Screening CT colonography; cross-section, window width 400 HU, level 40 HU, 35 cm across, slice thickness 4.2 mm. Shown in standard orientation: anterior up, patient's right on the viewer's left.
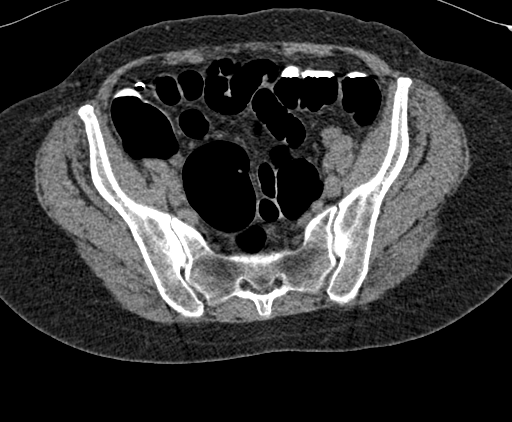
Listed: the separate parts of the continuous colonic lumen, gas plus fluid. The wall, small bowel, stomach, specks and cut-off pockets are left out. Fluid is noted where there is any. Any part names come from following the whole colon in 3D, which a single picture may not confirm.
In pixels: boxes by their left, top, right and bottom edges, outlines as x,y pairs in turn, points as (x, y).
Position: prone, as the fluid layers on the anterior side.
The slice lies about 6 cm below the top of the iliac crests. 6 separate pieces of colon lumen.
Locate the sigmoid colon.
Sigmoid colon near the rectum, near the midline, (l=183, t=143, r=254, b=228), 3.7 cm wide; on the patient's left, outline (289,67,295,68,301,74,298,81,304,87,307,83,304,77,306,71,331,73,331,79,336,84,335,95,330,101,323,102,314,110,307,103,303,104,303,98,300,94,295,98,293,106,287,105,276,92,275,87,282,80,283,72), 2.0 cm wide, about 20% fluid, tagged (890 HU), up to 6 mm deep, fluid at (l=282, t=67, r=301, b=80) and (l=304, t=71, r=332, b=79); on the patient's left, (l=278, t=159, r=320, b=216), 2.5 cm wide; on the patient's left, (l=343, t=73, r=378, b=121), 2.2 cm wide, fluid fills about 5%, contrast-tagged, about 740 HU, up to 5 mm deep, fluid at (l=348, t=73, r=365, b=80).
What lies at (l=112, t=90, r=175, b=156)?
Cecum, 3.1 cm wide, 5% of it is fluid, contrast-tagged, about 300 HU, up to 6 mm deep, fluid at (l=118, t=90, r=135, b=98).
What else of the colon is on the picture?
Rectum near the sigmoid colon, near the midline, (l=244, t=231, r=262, b=246), 0.9 cm wide.